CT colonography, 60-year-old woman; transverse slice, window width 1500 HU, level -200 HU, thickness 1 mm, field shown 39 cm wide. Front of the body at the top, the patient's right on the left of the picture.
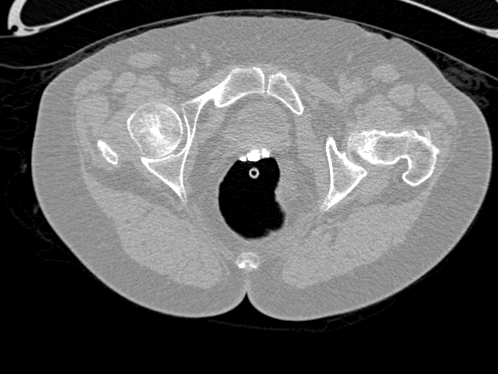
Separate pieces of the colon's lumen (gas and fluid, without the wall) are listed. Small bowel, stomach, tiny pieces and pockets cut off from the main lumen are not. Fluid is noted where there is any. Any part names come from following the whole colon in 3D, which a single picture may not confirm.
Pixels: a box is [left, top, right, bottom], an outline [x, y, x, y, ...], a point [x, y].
Position: prone (lying on the front), as the fluid layers on the anterior side.
The slice lies about 14 cm below the iliac crests. One piece of colon lumen.
1. Rectum, near the midline: [219, 149, 282, 237]; 4.2 cm wide; about 5% fluid, contrast-tagged, about 1480 HU, up to 12 mm deep, fluid at [239, 149, 271, 163].